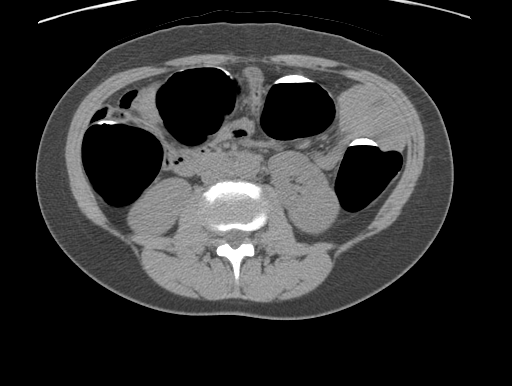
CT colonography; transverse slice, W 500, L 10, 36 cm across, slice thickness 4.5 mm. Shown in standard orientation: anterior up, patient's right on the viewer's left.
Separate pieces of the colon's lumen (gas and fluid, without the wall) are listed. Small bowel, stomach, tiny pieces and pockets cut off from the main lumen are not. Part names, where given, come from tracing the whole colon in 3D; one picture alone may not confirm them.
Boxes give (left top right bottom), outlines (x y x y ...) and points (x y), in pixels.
The fluid lies against the anterior wall of the bowel, so the patient is prone (face down).
The slice lies about 6 cm above the iliac crests. Colon lumen: 5 pieces.
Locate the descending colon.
On the patient's left, outline (358 139 374 142 381 153 397 153 401 162 374 197 352 210 342 204 336 185 349 145), 3.3 cm wide, fluid fills about 5%, tagged (1160 HU), up to 6 mm deep, fluid at (349 139 376 147).
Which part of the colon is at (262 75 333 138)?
Transverse colon, 4.1 cm wide, fluid fills about 5%, tagged bright, near 1260 HU, up to 7 mm deep, fluid at (276 75 312 84).
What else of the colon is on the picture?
Ascending colon, on the patient's right, (83 120 161 187), 4.2 cm wide, a little fluid, tagged (390 HU), up to 5 mm deep, fluid at (98 120 122 126).
Ascending colon, on the patient's right, (110 196 132 203), 0.4 cm wide, filled with gas.
Transverse colon near the hepatic flexure, on the patient's right, (157 69 233 143), 4.4 cm wide, no fluid.